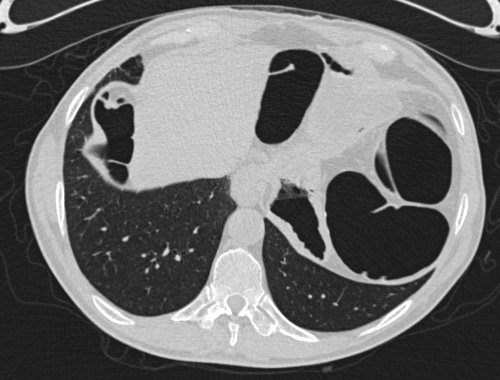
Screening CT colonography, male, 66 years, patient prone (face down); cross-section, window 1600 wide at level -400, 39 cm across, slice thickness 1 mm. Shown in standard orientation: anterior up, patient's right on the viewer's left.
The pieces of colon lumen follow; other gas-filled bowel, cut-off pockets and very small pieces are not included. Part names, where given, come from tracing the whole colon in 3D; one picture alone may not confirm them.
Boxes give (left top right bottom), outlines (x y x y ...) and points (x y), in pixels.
Level: about 20 cm above the top of the iliac crests. The open lumen of the colon shows in 5 places.
1. Colonic loop, on the patient's right: (95 100 133 162); 2.3 cm wide; gas only.
2. Colonic loop, on the patient's right: (107 163 127 182); 1.2 cm wide; no fluid.
3. Colonic loop, on the patient's left: (326 172 448 279); 5.3 cm wide; gas-filled, no fluid.
4. Colonic loop, on the patient's left: (375 156 392 190); 0.7 cm wide; no fluid.
5. Colonic loop, on the patient's left: (386 118 450 203); 4.8 cm wide; gas-filled, no fluid.